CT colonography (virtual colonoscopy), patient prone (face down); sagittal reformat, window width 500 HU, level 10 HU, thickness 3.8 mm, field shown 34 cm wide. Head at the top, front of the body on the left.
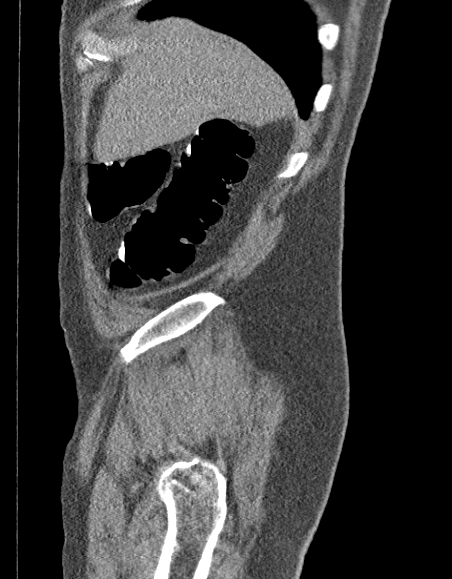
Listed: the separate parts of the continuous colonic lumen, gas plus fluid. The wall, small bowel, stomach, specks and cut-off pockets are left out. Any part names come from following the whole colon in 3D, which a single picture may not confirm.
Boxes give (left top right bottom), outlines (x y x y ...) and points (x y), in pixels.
The plane lies 14 cm right of the midline. Colon lumen: 4 pieces.
| Part | Place | Width | Content |
| --- | --- | --- | --- |
| colon | outline (141 157 161 172 161 182 141 202 123 205 104 221 95 218 89 198 91 165 103 165 104 170 108 171 116 163 122 169 131 160) | 3.0 cm | gas-filled; some tagged residue lies along the wall |
| colon | outline (118 262 127 267 139 282 135 284 124 285 114 281 111 275 112 267) | 1.4 cm | no fluid |
| colon | outline (222 120 245 131 253 143 248 156 233 153 246 164 242 177 219 178 226 200 209 199 220 209 210 224 197 216 205 226 199 242 177 237 192 248 185 266 165 266 166 273 157 277 143 275 121 260 121 243 144 212 158 213 182 159 193 156 194 138 210 141 196 131) | 3.7 cm | a little fluid, tagged bright, near 660 HU, up to 6 mm deep, fluid at (119 243 126 261) |
| colon | (154 150 168 167) | 0.7 cm | filled with gas |